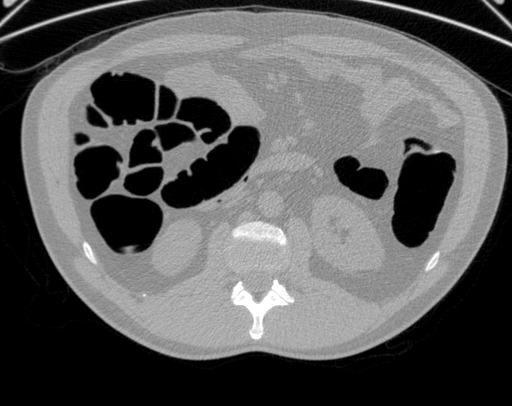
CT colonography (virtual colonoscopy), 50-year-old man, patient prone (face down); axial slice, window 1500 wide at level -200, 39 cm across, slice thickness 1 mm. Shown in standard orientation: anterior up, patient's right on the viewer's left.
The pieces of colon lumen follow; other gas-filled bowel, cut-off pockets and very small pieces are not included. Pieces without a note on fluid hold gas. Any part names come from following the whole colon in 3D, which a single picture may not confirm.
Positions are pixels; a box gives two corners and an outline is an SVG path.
The slice lies about 11 cm above the top of the iliac crests. 7 separate pieces of colon lumen.
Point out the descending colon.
On the patient's left, x1=392 y1=153 x2=454 y2=246, 3.7 cm wide.
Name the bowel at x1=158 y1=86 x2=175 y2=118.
Transverse colon, 1.2 cm wide.
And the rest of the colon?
Transverse colon near the hepatic flexure, on the patient's right, x1=74 y1=146 x2=121 y2=198, 3.0 cm wide.
Transverse colon, on the patient's right, x1=76 y1=134 x2=88 y2=143, 0.6 cm wide.
Transverse colon, on the patient's right, x1=88 y1=107 x2=106 y2=126, 0.9 cm wide.
Transverse colon, on the patient's right, x1=91 y1=73 x2=154 y2=124, 3.4 cm wide.
Ascending colon, on the patient's right, x1=91 y1=195 x2=161 y2=251, 3.7 cm wide.
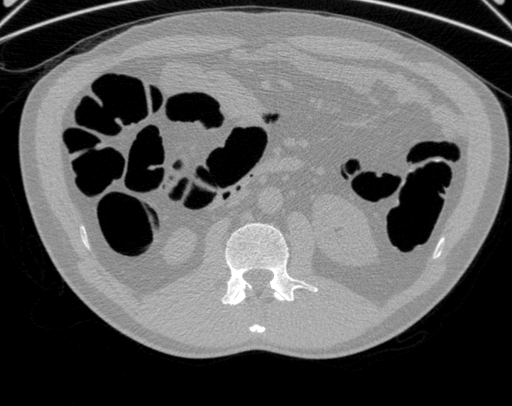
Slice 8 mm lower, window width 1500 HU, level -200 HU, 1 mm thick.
5 separate pieces of colon lumen.
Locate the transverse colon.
On the patient's right, outline M68 129H79L97 138L99 141L90 149L99 151L111 148L122 157L123 166L120 176L113 178L100 192L89 195L77 185L78 175L72 162L89 148L84 147L70 152L64 140V133Z, 2.8 cm wide; on the patient's right, x1=76 y1=74 x2=146 y2=134, 3.1 cm wide; on the patient's right, x1=151 y1=86 x2=161 y2=111, 0.7 cm wide.
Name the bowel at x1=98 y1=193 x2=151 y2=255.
Ascending colon, 3.5 cm wide.
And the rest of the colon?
Descending colon, on the patient's left, outline M432 162L445 164L450 172L447 186H442L443 192L437 191L442 204L426 240L404 251L391 241L387 216L400 205V193L409 174Z, 3.2 cm wide.
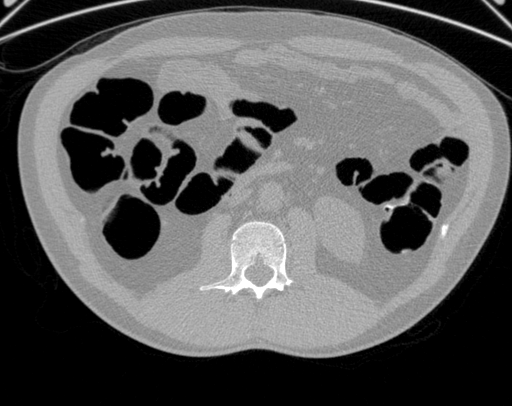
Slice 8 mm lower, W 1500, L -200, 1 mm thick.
Colon lumen: 5 pieces.
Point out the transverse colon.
On the patient's right, outline M67 128L97 135L110 141L112 148L107 145L99 154L103 158L109 155L121 158L123 166L118 177L95 189L82 188L73 176L71 157L62 142V132Z, 2.7 cm wide; on the patient's right, x1=71 y1=79 x2=152 y2=135, 3.0 cm wide.
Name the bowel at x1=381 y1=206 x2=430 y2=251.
Descending colon, 2.9 cm wide.
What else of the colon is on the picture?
Ascending colon, on the patient's right, x1=103 y1=195 x2=159 y2=258, 3.6 cm wide.
Descending colon, on the patient's left, outline M423 183L435 187L440 193V197L438 200L440 205L435 216H433L423 207L411 201L412 193L415 192L418 187Z, 1.8 cm wide.